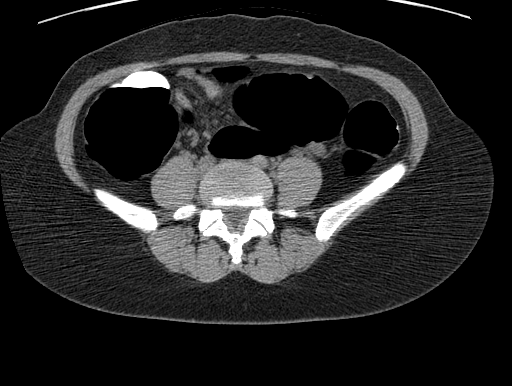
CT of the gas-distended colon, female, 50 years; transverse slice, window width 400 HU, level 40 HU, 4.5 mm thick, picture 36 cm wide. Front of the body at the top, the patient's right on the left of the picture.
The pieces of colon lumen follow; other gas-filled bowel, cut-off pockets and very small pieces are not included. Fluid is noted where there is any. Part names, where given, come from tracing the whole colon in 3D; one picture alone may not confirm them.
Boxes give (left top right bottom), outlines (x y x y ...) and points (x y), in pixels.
Position: prone (lying on the front), as the fluid layers on the anterior side.
Level: about 1 cm below the top of the iliac crests. Colon lumen: 4 pieces.
| Part | Side | Place | Width | Content |
| --- | --- | --- | --- | --- |
| cecum | on the patient's right | (85 72 175 177) | 4.8 cm | 10% of it is fluid, tagged (930 HU), up to 13 mm deep, fluid at (109 72 168 90) |
| transverse colon | on the patient's left | (246 75 344 142) | 4.4 cm | gas |
| sigmoid-descending junction | on the patient's left | (345 103 396 148) | 3.0 cm | gas |
| descending colon | on the patient's left | (348 155 366 167) | 0.8 cm | gas |
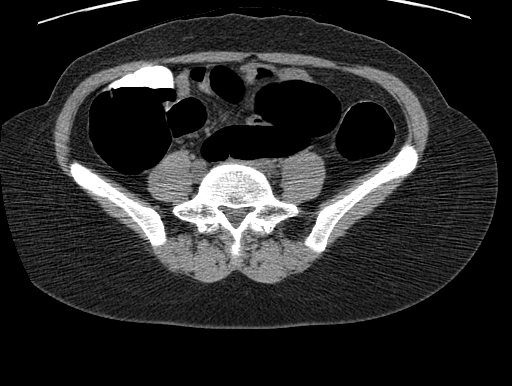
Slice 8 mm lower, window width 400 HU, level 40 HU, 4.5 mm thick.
The open lumen of the colon shows in 4 places.
| Part | Side | Place | Width | Content |
| --- | --- | --- | --- | --- |
| cecum | on the patient's right | (91 67 173 171) | 4.3 cm | 15% of it is fluid, tagged bright, near 900 HU, up to 17 mm deep, fluid at (111 67 171 91) |
| colonic loop | on the patient's right | (169 99 204 135) | 2.1 cm | gas |
| transverse colon | on the patient's left | (259 82 339 134) | 3.3 cm | gas |
| sigmoid-descending junction | on the patient's left | (338 103 392 156) | 3.3 cm | gas |
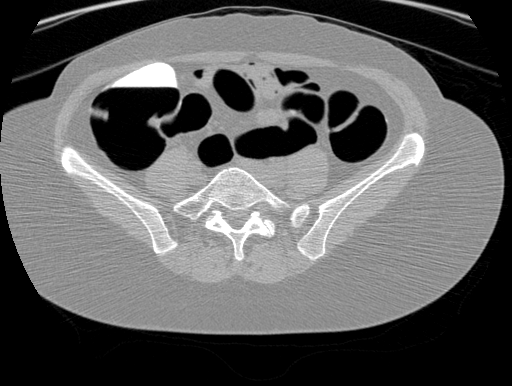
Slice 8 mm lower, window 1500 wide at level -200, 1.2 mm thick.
5 separate pieces of colon lumen.
| Part | Side | Place | Width | Content |
| --- | --- | --- | --- | --- |
| cecum | on the patient's right | outline (153 63 171 68 178 99 172 110 160 116 156 111 145 122 164 140 162 151 145 167 124 168 98 144 91 118 106 122 109 111 93 102 107 91 107 86) | 3.4 cm | 20% of it is fluid, tagged (910 HU), up to 20 mm deep, fluid at (105 63 176 90) |
| colonic loop | on the patient's right | outline (190 94 201 95 206 100 210 109 210 115 201 127 179 131 168 136 162 129 162 125 170 124 174 121 182 107 183 99) | 2.0 cm | gas |
| transverse colon | on the patient's left | outline (298 93 301 93 303 95 314 95 322 101 323 111 318 121 314 122 310 120 300 108 297 109 292 107 285 107 284 104 288 98) | 1.5 cm | gas |
| sigmoid-descending junction | on the patient's left | (329 91 357 126) | 1.8 cm | gas |
| sigmoid-descending junction | on the patient's left | outline (368 106 377 109 383 116 386 128 383 140 365 158 355 161 343 160 334 152 330 134 339 132 353 123 361 110) | 2.5 cm | gas |